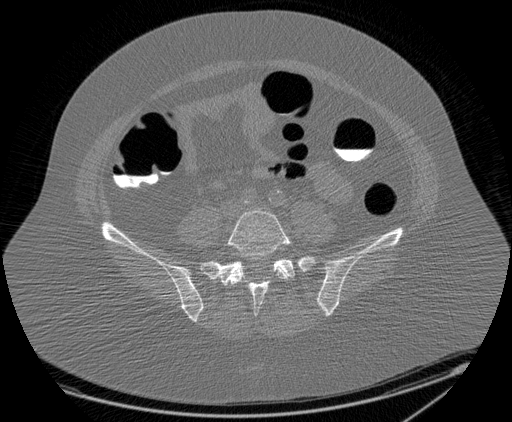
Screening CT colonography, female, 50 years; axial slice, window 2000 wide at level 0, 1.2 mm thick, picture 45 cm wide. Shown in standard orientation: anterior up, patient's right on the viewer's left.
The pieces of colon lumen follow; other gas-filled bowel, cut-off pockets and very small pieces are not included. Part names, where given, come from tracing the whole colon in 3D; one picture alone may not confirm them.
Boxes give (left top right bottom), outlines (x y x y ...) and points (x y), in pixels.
Patient supine (face up): fluid settles along the posterior wall.
The slice lies about 3 cm below the iliac crests. Colon lumen: 4 pieces.
Ascending colon near the cecum, on the patient's right, at outline (149 113 160 115 175 131 176 146 181 153 179 160 170 173 161 174 153 183 121 187 115 181 114 167 123 174 128 170 124 165 125 158 120 144 133 127 146 128 141 118): 4.3 cm wide, 15% of it is fluid, tagged (1100 HU), fluid at (114 168 169 187). Transverse colon, on the patient's left, at (262 71 311 116): 3.3 cm wide, gas-filled, no fluid. Transverse colon, on the patient's left, at (334 119 374 160): 3.4 cm wide, fluid fills about 30%, tagged bright, near 1210 HU, up to 13 mm deep, fluid at (335 146 371 160). Sigmoid-descending junction, on the patient's left, at (365 183 395 214): 2.4 cm wide, no fluid.